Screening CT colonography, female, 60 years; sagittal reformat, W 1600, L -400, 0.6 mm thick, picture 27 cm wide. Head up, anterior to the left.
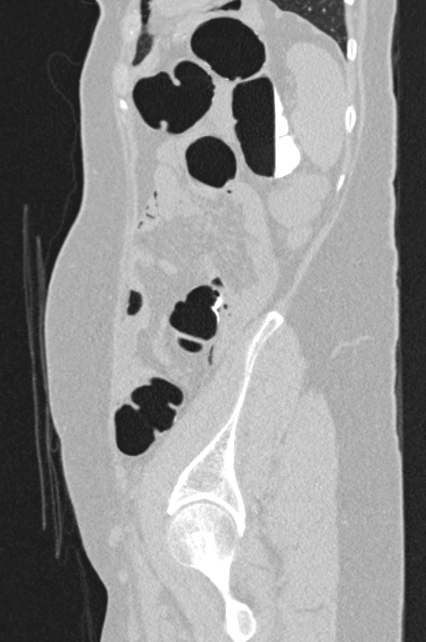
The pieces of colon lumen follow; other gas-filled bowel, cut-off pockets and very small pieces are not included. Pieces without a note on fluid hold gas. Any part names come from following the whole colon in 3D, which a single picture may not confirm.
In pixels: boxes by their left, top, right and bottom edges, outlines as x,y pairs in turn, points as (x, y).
The fluid lies against the back wall of the bowel, so the patient is supine (face up).
The plane lies 10 cm left of the midline. 7 separate pieces of colon lumen.
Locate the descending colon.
(l=186, t=136, r=235, b=186), 2.8 cm wide; (l=233, t=77, r=299, b=176), 3.1 cm wide, about 30% fluid, contrast-tagged, about 900 HU, up to 18 mm deep, fluid at (l=272, t=90, r=299, b=176).
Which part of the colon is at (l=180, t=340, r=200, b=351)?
Junction of the sigmoid and descending colon, 0.6 cm wide.
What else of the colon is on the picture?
Sigmoid colon near the descending colon, outline (153,378,159,378,178,388,181,400,178,404,171,401,166,403,174,411,167,429,160,431,154,427,153,440,146,449,135,455,126,454,117,444,116,413,124,405,139,410,141,407,133,400,133,392,139,387,150,386), 2.3 cm wide.
Left colic (splenic) flexure running into the transverse colon, (l=133, t=61, r=213, b=133), 2.7 cm wide.
Junction of the sigmoid and descending colon, outline (200,286,209,287,221,295,223,299,217,310,219,319,215,321,214,332,207,339,179,330,170,321,178,302,185,302,190,292), 2.4 cm wide, 10% of it is fluid, contrast-tagged, about 500 HU, fluid at (l=210, t=295, r=223, b=319).
Left colic (splenic) flexure, (l=191, t=17, r=264, b=79), 3.4 cm wide.